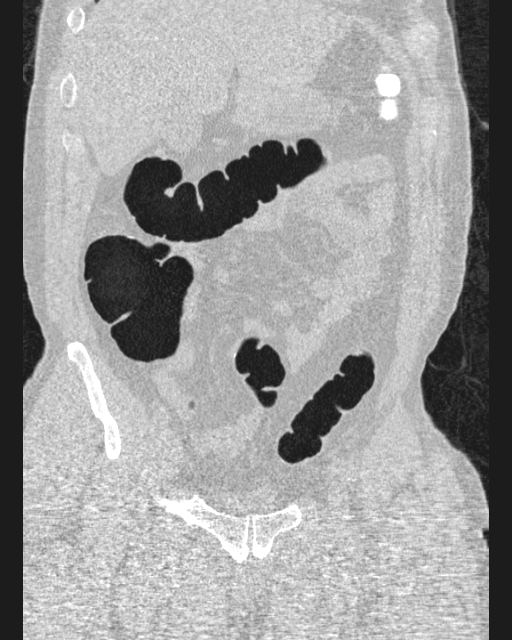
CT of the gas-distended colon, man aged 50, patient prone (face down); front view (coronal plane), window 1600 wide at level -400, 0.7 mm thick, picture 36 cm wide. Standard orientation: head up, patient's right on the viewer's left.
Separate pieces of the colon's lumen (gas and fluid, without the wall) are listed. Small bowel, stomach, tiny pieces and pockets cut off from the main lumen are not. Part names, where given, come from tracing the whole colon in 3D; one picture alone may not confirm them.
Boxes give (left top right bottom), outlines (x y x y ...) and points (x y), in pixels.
5 separate pieces of colon lumen.
| Part | Side | Place | Width | Content |
| --- | --- | --- | --- | --- |
| cecum near the ascending colon | on the patient's right | (85 236 192 361) | 4.7 cm | filled with gas |
| transverse colon | across the midline | outline (301 139 310 139 318 146 322 157 318 167 293 185 283 187 277 183 273 198 264 202 258 199 252 215 242 217 217 236 185 241 167 239 165 233 160 236 146 232 125 201 126 185 135 165 157 157 177 164 180 171 178 182 164 188 163 194 171 199 182 184 191 184 202 212 204 202 199 184 211 172 220 171 229 180 227 165 249 157 252 147 261 148 265 141 272 140 282 146 285 155 289 147 297 155) | 3.1 cm | no fluid |
| sigmoid colon | near the midline | outline (250 339 256 340 256 350 260 350 264 346 271 348 278 356 279 363 283 368 284 374 278 385 265 385 260 388 264 392 275 392 275 397 270 405 263 404 256 390 247 382 246 379 250 372 240 372 237 369 237 354 243 343) | 2.2 cm | no fluid |
| sigmoid colon | on the patient's left | outline (348 356 370 357 373 365 370 387 348 409 334 405 340 415 325 434 318 435 318 451 297 461 287 461 278 450 280 439 288 432 295 433 292 423 296 416 328 381 337 374 345 375 340 368) | 2.3 cm | gas-filled, no fluid |
| left colic (splenic) flexure running into the transverse colon | on the patient's left | (376 73 400 119) | 1.5 cm | fluid-filled, almost no gas, tagged bright, near 1500 HU |